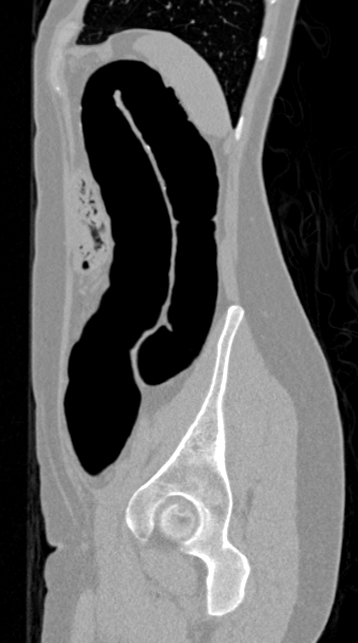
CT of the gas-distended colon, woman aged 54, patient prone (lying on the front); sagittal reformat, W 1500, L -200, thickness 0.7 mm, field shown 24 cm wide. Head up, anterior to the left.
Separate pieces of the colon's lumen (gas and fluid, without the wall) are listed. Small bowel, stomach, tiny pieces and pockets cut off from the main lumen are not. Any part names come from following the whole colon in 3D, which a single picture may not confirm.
Positions are pixels; a box gives two corners and an outline is an SVG path.
The plane lies 9 cm left of the midline. Colon lumen: one piece.
1. Descending colon running into the transverse colon: outline M116 61L142 62L155 70L209 147L218 185L210 219L216 296L208 331L190 364L165 381L145 382L138 366L141 345L162 326L173 331L168 310L180 221L154 153L115 89L114 105L140 142L160 188L170 255L166 297L155 324L128 350L140 395L135 420L118 455L92 474L74 448L64 401L71 351L111 285L116 244L80 124L88 80Z; 4.8 cm wide; no fluid.